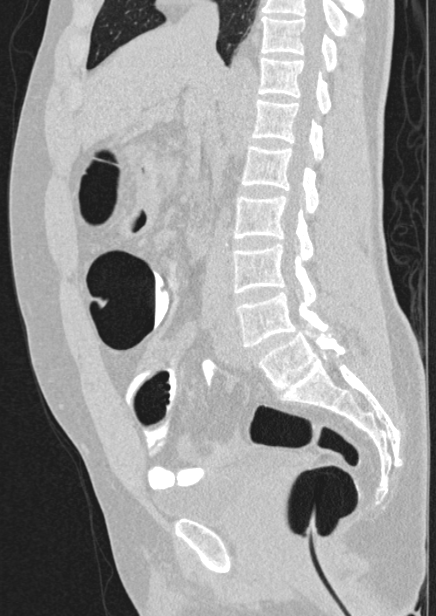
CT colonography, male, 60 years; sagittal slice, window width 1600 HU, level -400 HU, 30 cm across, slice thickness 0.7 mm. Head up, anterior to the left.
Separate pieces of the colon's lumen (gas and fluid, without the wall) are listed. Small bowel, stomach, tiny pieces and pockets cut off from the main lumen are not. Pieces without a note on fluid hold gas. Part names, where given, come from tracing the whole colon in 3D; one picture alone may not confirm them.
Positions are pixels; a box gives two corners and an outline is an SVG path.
The fluid lies against the back wall of the bowel, so the patient is supine (lying on the back).
The plane lies in the midline. 6 separate pieces of colon lumen.
Transverse colon at x1=79 y1=160 x2=118 y2=224: 2.5 cm wide. Transverse colon at x1=87 y1=251 x2=167 y2=349: 3.9 cm wide, fluid fills about 10%, tagged bright, near 950 HU, up to 12 mm deep, fluid at x1=151 y1=269 x2=167 y2=325. Transverse colon at x1=97 y1=151 x2=115 y2=162: 0.5 cm wide. Rectosigmoid region at x1=251 y1=406 x2=310 y2=446: 2.4 cm wide. Rectum at x1=289 y1=466 x2=361 y2=535: 3.0 cm wide, a trace of fluid. Rectum at outline M324 427L338 434L346 443L353 447L357 453V459L355 464H350L341 452L330 448H325L324 446H321L319 444V440Z: 1.2 cm wide.